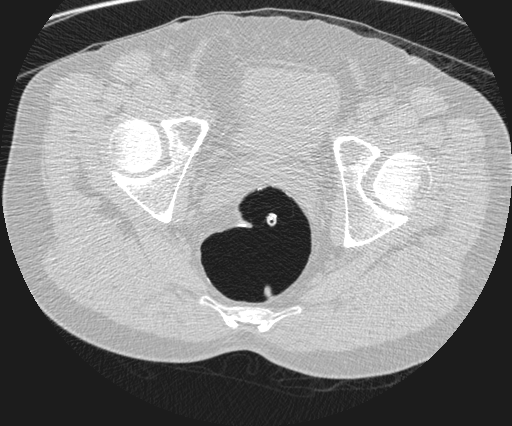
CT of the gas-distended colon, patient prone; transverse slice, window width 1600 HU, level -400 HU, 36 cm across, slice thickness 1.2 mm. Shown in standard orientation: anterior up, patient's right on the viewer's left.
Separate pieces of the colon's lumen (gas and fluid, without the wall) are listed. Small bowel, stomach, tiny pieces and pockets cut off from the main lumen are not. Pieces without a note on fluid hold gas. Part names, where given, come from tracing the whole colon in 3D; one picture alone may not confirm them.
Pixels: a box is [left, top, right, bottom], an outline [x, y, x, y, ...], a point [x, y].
The slice lies about 12 cm below the top of the iliac crests. The open lumen of the colon shows in one place.
Rectum, across the midline, at [201, 187, 310, 301]: 4.7 cm wide, gas-filled; some tagged residue lies along the wall.